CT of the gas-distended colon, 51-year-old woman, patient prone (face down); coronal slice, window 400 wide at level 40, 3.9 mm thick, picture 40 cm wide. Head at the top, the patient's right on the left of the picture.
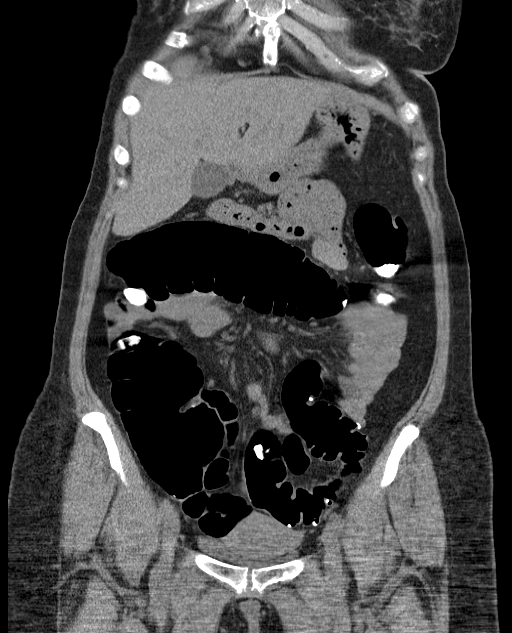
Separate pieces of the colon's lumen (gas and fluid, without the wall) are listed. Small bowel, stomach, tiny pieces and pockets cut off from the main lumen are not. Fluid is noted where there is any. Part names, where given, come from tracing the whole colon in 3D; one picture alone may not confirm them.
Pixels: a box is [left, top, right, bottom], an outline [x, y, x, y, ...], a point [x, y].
5 separate pieces of colon lumen.
1. Transverse colon running into the right colic (hepatic) flexure, across the midline: outline [184, 222, 224, 225, 245, 231, 246, 241, 250, 234, 255, 234, 298, 249, 303, 253, 300, 264, 308, 261, 322, 269, 328, 287, 335, 283, 334, 294, 340, 291, 342, 295, 340, 306, 299, 318, 297, 305, 291, 313, 287, 312, 288, 300, 282, 313, 275, 311, 274, 297, 268, 309, 260, 309, 244, 301, 245, 293, 239, 301, 226, 297, 228, 283, 221, 294, 217, 293, 214, 275, 211, 289, 197, 289, 191, 278, 190, 290, 171, 291, 165, 283, 166, 296, 156, 298, 109, 266, 109, 254, 117, 246]; 4.8 cm wide; gas-filled; some tagged residue lies along the wall.
2. Cecum near the ascending colon, on the patient's right: outline [128, 335, 156, 340, 154, 345, 158, 348, 172, 342, 193, 358, 193, 363, 184, 366, 197, 368, 202, 382, 176, 413, 184, 415, 204, 406, 214, 412, 221, 426, 219, 447, 200, 466, 200, 488, 184, 496, 171, 493, 150, 474, 123, 421, 122, 415, 133, 409, 120, 410, 114, 403, 113, 385, 130, 382, 133, 377, 112, 379, 110, 357, 133, 354, 138, 349, 111, 348, 116, 340]; 5.2 cm wide; almost all gas.
3. Sigmoid colon, near the midline: outline [260, 434, 271, 436, 275, 441, 275, 455, 268, 461, 271, 464, 280, 461, 284, 468, 281, 479, 273, 482, 276, 490, 289, 483, 290, 501, 298, 497, 298, 490, 312, 497, 319, 490, 331, 491, 332, 495, 321, 495, 322, 505, 317, 515, 308, 522, 304, 519, 302, 508, 297, 512, 298, 519, 292, 524, 253, 502, 247, 483, 246, 457, 254, 438]; 2.3 cm wide; almost all gas.
4. Sigmoid colon near the descending colon, on the patient's left: outline [306, 364, 316, 368, 319, 384, 316, 393, 309, 392, 307, 396, 310, 398, 305, 399, 303, 404, 312, 408, 323, 403, 327, 408, 338, 411, 338, 421, 346, 418, 354, 424, 348, 432, 364, 436, 365, 442, 363, 449, 354, 450, 356, 454, 361, 454, 356, 460, 346, 461, 342, 450, 337, 451, 332, 459, 325, 458, 328, 454, 326, 450, 318, 456, 314, 455, 315, 442, 308, 445, 303, 434, 295, 428, 283, 401, 284, 384, 292, 373]; 2.8 cm wide.
5. Transverse colon, on the patient's left: [355, 206, 403, 276]; 3.0 cm wide; fluid fills about 10%, tagged (1870 HU), fluid at [376, 262, 399, 275].